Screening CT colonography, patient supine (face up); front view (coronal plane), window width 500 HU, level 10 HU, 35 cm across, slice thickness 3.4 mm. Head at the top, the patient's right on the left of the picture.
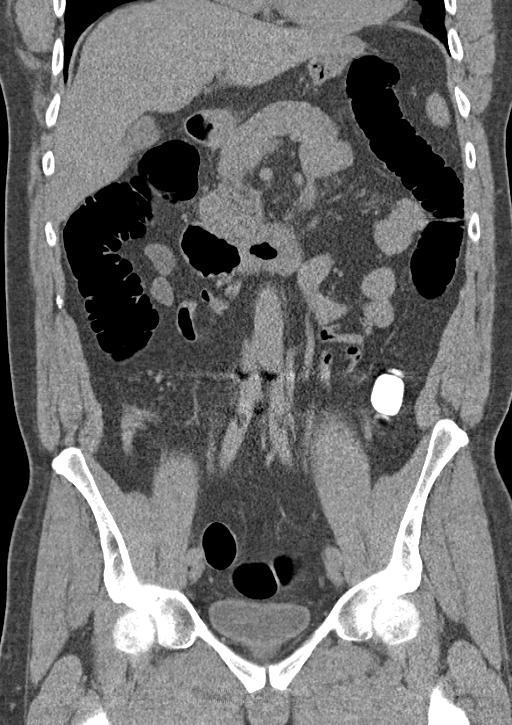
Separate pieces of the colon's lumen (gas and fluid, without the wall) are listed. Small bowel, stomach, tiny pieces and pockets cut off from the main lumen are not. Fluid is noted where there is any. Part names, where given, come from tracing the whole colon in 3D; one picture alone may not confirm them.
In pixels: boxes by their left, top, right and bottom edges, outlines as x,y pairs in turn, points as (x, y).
Colon lumen: 7 pieces.
| Part | Side | Place | Width | Content |
| --- | --- | --- | --- | --- |
| ascending colon near the hepatic flexure | on the patient's right | outline (114,183,123,200,127,184,136,207,143,210,136,194,147,205,143,219,136,219,144,230,132,237,127,229,126,238,113,232,119,246,113,250,103,241,106,250,100,254,117,255,116,267,122,260,130,264,120,279,136,276,141,291,129,298,135,306,146,297,156,316,154,326,140,331,149,333,143,344,121,356,127,343,110,352,98,337,106,329,92,326,99,318,90,318,86,304,96,295,82,294,64,234,88,198,98,204,95,195) | 2.7 cm | gas |
| hepatic flexure | on the patient's right | (l=146, t=142, r=198, b=197) | 3.2 cm | gas |
| sigmoid colon | near the midline | (l=204, t=523, r=234, b=567) | 2.0 cm | gas |
| sigmoid colon | near the midline | (l=235, t=566, r=275, b=596) | 2.1 cm | gas |
| descending colon running into the left colic (splenic) flexure | on the patient's left | outline (370,58,396,70,395,81,386,80,383,88,396,100,400,120,441,159,443,168,451,169,461,184,461,215,440,216,435,214,437,207,424,207,429,198,418,199,414,194,418,184,407,187,402,176,373,150,372,139,357,120,354,97,348,91,351,66) | 2.9 cm | gas |
| junction of the sigmoid and descending colon | on the patient's left | (l=372, t=375, r=402, b=429) | 2.0 cm | filled with fluid, tagged bright, near 1010 HU |
| descending colon | on the patient's left | (l=412, t=223, r=461, b=296) | 2.4 cm | gas |